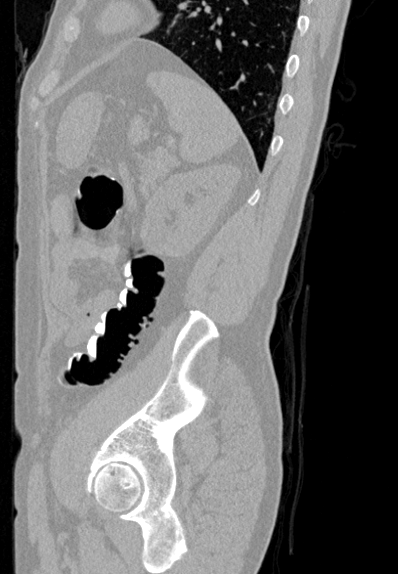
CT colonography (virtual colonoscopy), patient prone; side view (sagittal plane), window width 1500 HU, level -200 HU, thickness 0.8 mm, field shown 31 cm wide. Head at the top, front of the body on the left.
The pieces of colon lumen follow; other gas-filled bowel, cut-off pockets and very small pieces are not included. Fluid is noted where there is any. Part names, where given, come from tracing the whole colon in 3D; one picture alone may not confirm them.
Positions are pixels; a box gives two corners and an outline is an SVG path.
The plane lies 8 cm left of the midline. 2 separate pieces of colon lumen.
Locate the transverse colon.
x1=76 y1=176 x2=122 y2=228, 3.0 cm wide.
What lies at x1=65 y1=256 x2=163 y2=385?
Descending colon near the sigmoid colon, 2.5 cm wide, about 10% fluid, tagged bright, near 900 HU, fluid at x1=118 y1=262 x2=136 y2=305, x1=95 y1=322 x2=105 y2=334 and x1=87 y1=337 x2=98 y2=356.